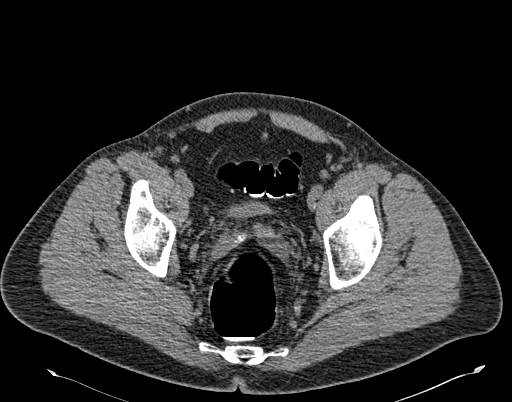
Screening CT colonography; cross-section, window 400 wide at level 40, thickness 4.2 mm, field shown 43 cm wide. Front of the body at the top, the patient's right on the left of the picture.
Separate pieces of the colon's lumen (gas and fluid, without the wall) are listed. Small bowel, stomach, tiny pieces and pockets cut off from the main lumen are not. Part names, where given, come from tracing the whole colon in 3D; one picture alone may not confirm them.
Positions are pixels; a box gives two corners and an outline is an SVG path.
Position: supine, as the fluid layers on the posterior side.
Level: about 12 cm below the top of the iliac crests. Colon lumen: 2 pieces.
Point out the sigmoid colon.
Near the midline, outline M285 160L289 161L297 170L295 174L296 185L293 191H285L280 195H273L265 188L260 192H251L246 185L236 186L230 181L229 177L225 179L223 174L219 175L220 171L227 167L231 166L234 169L243 163H254L258 172L262 170V167L270 166L272 177L276 179L277 173L279 176L283 174L280 167Z, 1.9 cm wide, gas, with bright residue at its wall.
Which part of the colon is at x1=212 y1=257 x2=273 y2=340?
Rectum near the sigmoid colon, 4.1 cm wide, 5% of it is fluid, tagged (450 HU), up to 5 mm deep, fluid at x1=224 y1=335 x2=254 y2=340.